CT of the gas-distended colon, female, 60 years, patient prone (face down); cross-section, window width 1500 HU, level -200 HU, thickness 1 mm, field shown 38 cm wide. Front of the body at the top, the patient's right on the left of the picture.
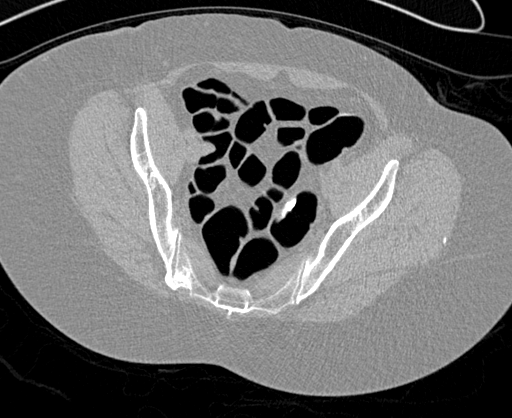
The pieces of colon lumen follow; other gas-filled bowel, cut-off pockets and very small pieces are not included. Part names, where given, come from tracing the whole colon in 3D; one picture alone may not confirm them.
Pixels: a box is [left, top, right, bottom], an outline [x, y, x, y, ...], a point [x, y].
The slice lies about 9 cm below the iliac crests. 4 separate pieces of colon lumen.
1. Sigmoid colon near the rectum, near the midline: outline [227, 207, 234, 207, 242, 214, 246, 233, 243, 236, 238, 236, 238, 246, 229, 259, 228, 273, 225, 274, 219, 270, 212, 257, 202, 229, 211, 217]; 2.6 cm wide; no fluid.
2. Rectosigmoid region, near the midline: outline [260, 238, 268, 240, 272, 244, 277, 252, 275, 259, 266, 267, 256, 270, 244, 278, 238, 278, 233, 272, 240, 253, 248, 242]; 2.2 cm wide; no fluid.
3. Sigmoid colon, on the patient's left: outline [303, 192, 314, 195, 316, 199, 314, 218, 308, 224, 308, 229, 296, 243, 290, 246, 282, 245, 271, 233, 271, 226, 274, 222, 277, 224, 280, 222, 292, 211, 297, 202, 297, 196]; 2.0 cm wide; gas-filled; some tagged residue lies along the wall.
4. Sigmoid colon, on the patient's left: outline [340, 117, 357, 117, 360, 119, 362, 130, 359, 136, 353, 144, 343, 146, 340, 152, 331, 159, 321, 163, 311, 161, 307, 153, 307, 141, 310, 135]; 2.4 cm wide; filled with gas.